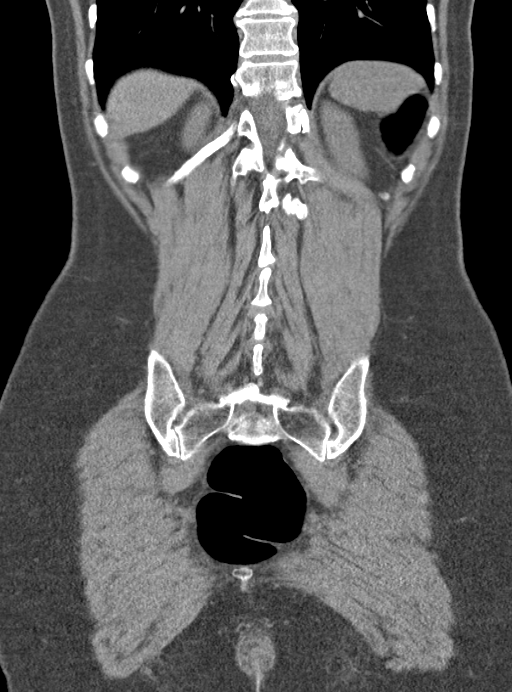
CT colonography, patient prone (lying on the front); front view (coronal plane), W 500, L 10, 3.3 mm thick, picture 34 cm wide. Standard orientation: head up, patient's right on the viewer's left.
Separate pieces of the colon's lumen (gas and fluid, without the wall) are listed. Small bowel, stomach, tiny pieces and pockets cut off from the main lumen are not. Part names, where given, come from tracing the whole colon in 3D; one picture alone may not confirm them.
Positions are pixels; a box gives two corners and an outline is an SVG path.
2 separate pieces of colon lumen.
| Part | Side | Place | Width | Content |
| --- | --- | --- | --- | --- |
| colon | across the midline | x1=199 y1=448 x2=303 y2=561 | 3.9 cm | no fluid |
| colon | on the patient's left | outline M417 99L422 101L425 106L413 133L408 140L401 145L391 143L386 134L387 123L397 116L407 102Z | 1.7 cm | gas only |